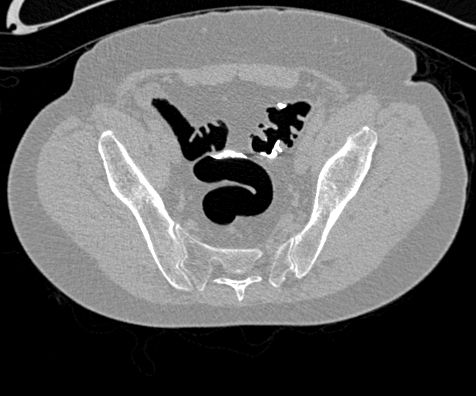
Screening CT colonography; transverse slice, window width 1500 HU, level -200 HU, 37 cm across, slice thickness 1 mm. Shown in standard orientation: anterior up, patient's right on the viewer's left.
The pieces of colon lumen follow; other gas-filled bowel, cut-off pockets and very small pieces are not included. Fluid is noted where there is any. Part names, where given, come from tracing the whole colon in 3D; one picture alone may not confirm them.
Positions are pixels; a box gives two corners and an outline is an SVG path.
Patient prone: fluid settles along the front wall.
The slice lies about 9 cm below the top of the iliac crests. The open lumen of the colon shows in 2 places.
| Part | Side | Place | Width | Content |
| --- | --- | --- | --- | --- |
| colonic loop | near the midline | outline M225 149L241 153L261 167L268 176L272 194L263 211L236 214L231 221L218 223L209 218L203 208V200L209 192L229 186L241 187L253 195L257 192L253 186L235 180L205 181L196 176L194 166L200 160L207 156L212 158Z | 2.6 cm | fluid fills about 5%, tagged bright, near 980 HU, up to 9 mm deep, fluid at x1=213 y1=149 x2=246 y2=159 |
| colonic loop | on the patient's left | outline M299 102H304L309 105V109L304 116L299 113L295 115L296 119L302 122L300 129H297L292 124L288 126L290 132L289 139L292 144L288 146L287 142L285 143L282 139L277 138L269 153L265 150H254L252 146L253 137L257 136L266 143L268 136L264 131L269 128L276 131L279 128L276 123L270 120V113L267 109L274 108L280 111L288 104L293 105Z | 1.4 cm | gas, with bright residue at its wall |